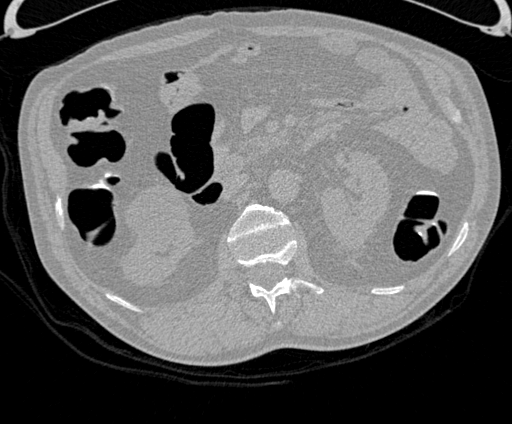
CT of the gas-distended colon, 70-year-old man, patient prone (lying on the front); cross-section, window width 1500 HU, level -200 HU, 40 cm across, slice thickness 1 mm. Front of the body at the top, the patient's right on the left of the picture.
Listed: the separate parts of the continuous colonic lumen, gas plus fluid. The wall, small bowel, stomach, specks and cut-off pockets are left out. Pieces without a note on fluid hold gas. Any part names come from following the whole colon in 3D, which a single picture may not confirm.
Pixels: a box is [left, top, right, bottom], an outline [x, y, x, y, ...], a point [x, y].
The slice lies about 8 cm above the iliac crests. The open lumen of the colon shows in 4 places.
Transverse colon, on the patient's right, at outline [93, 89, 105, 90, 110, 98, 108, 107, 118, 112, 108, 117, 102, 108, 98, 108, 96, 116, 88, 115, 80, 120, 70, 116, 66, 124, 63, 124, 60, 111, 65, 104, 63, 102, 65, 97, 72, 92, 81, 94]: 1.9 cm wide. Transverse colon, on the patient's right, at [68, 131, 124, 166]: 2.1 cm wide. Ascending colon, on the patient's right, at [68, 183, 114, 244]: 3.0 cm wide, 5% of it is fluid, contrast-tagged, about 570 HU, up to 6 mm deep, fluid at [87, 183, 106, 190]. Descending colon, on the patient's left, at outline [420, 191, 433, 192, 438, 200, 437, 207, 431, 218, 411, 218, 413, 221, 422, 223, 414, 224, 412, 230, 426, 246, 429, 243, 428, 229, 433, 226, 438, 236, 438, 243, 416, 260, 403, 259, 395, 250, 394, 237, 399, 223, 411, 218, 406, 216, 405, 212, 409, 202]: 2.2 cm wide, 5% of it is fluid, tagged (670 HU), up to 4 mm deep, fluid at [417, 191, 434, 195].
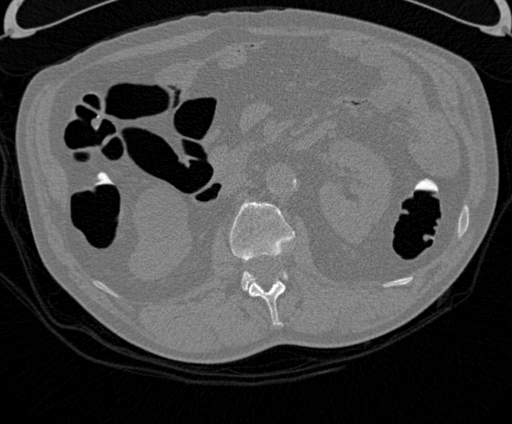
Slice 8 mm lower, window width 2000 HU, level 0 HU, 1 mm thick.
Colon lumen: 5 pieces.
Transverse colon, on the patient's right, at outline [77, 106, 82, 106, 95, 114, 95, 116, 90, 119, 89, 124, 96, 132, 104, 119, 113, 125, 114, 132, 106, 134, 98, 144, 95, 143, 93, 145, 75, 148, 69, 147, 65, 141, 66, 128, 71, 122, 75, 120, 81, 121, 83, 119, 76, 112]: 2.1 cm wide. Ascending colon, on the patient's right, at [71, 172, 119, 247]: 3.3 cm wide, about 5% fluid, contrast-tagged, about 800 HU, up to 12 mm deep, fluid at [94, 172, 113, 187]. Transverse colon, on the patient's right, at [83, 95, 98, 108]: 0.7 cm wide. Transverse colon, on the patient's right, at outline [116, 137, 121, 143, 122, 152, 117, 158, 112, 159, 109, 158, 102, 151, 102, 149, 113, 138]: 1.3 cm wide. Descending colon, on the patient's left, at outline [423, 179, 433, 181, 437, 188, 430, 190, 429, 194, 438, 200, 439, 217, 434, 220, 436, 224, 432, 226, 434, 232, 424, 233, 421, 236, 424, 242, 431, 240, 430, 245, 415, 256, 404, 258, 393, 246, 394, 230, 400, 216, 410, 213, 407, 208, 402, 207, 403, 203, 414, 197, 415, 186]: 2.3 cm wide, fluid fills about 10%, contrast-tagged, about 910 HU, up to 11 mm deep, fluid at [415, 179, 437, 192].
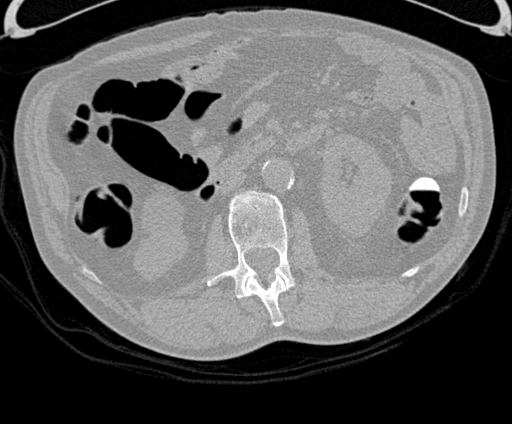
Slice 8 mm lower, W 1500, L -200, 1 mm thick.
The open lumen of the colon shows in 6 places.
Transverse colon, on the patient's right, at outline [76, 121, 85, 124, 87, 131, 83, 137, 78, 138, 75, 141, 71, 139, 69, 133, 73, 130, 73, 125]: 1.1 cm wide. Ascending colon, on the patient's right, at outline [91, 191, 95, 191, 95, 195, 102, 200, 106, 200, 109, 196, 128, 213, 131, 231, 129, 239, 125, 243, 112, 247, 108, 245, 105, 241, 105, 233, 108, 228, 105, 225, 88, 232, 82, 230, 77, 224, 76, 219, 80, 224, 83, 222, 85, 201]: 2.2 cm wide. Transverse colon, on the patient's right, at [77, 105, 88, 119]: 0.9 cm wide. Transverse colon, on the patient's right, at [98, 126, 107, 141]: 0.7 cm wide. Ascending colon, on the patient's right, at outline [113, 184, 122, 185, 126, 188, 131, 198, 130, 205, 128, 206, 125, 204, 112, 191, 109, 186]: 0.9 cm wide. Descending colon, on the patient's left, at outline [420, 177, 431, 178, 437, 183, 439, 188, 438, 201, 441, 207, 433, 218, 438, 221, 433, 225, 427, 225, 425, 227, 426, 230, 420, 237, 414, 241, 409, 241, 400, 237, 399, 229, 408, 222, 419, 226, 423, 224, 417, 217, 412, 215, 415, 213, 421, 214, 425, 210, 419, 201, 413, 199, 410, 189, 412, 183]: 2.1 cm wide, fluid fills about 25%, contrast-tagged, about 980 HU, up to 12 mm deep, fluid at [410, 177, 439, 192].